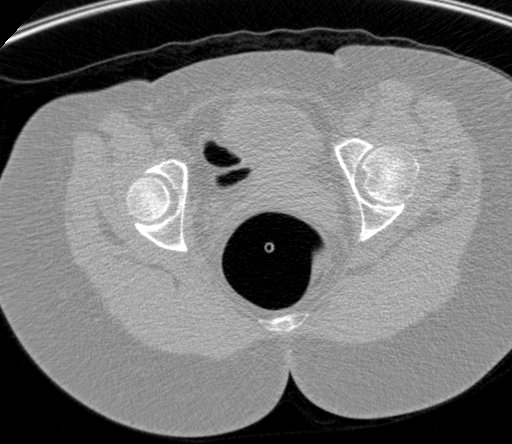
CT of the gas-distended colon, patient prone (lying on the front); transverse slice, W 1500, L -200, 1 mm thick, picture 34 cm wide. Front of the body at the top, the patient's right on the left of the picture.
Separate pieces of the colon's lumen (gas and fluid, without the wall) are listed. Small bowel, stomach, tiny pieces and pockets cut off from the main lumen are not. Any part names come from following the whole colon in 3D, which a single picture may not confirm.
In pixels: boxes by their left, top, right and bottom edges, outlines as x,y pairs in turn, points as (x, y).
Level: about 12 cm below the top of the iliac crests. Colon lumen: one piece.
1. Rectum, near the midline: (l=223, t=213, r=319, b=308); 5.6 cm wide; filled with gas.